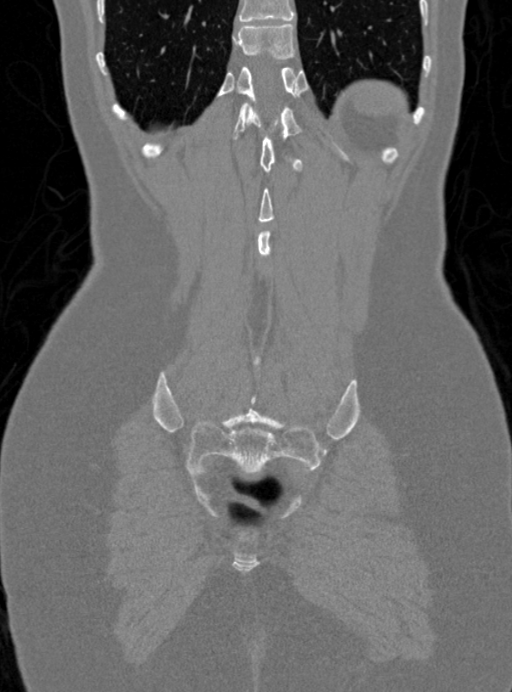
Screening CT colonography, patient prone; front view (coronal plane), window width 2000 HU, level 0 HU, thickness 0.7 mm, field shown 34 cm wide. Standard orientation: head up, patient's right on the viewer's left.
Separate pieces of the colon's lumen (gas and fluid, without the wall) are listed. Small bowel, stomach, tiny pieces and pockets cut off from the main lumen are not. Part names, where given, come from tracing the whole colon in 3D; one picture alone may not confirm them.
Positions are pixels; a box gives two corners and an outline is an SVG path.
Colon lumen: one piece.
1. Colon, near the midline: outline M267 479L268 480L270 479L271 480H273V481L275 483H276V487L278 488L277 489L278 492L276 494L275 498L273 499H269L268 500L260 499L258 498L257 496H255L252 493H250V491L247 488L245 489H240L236 487L237 484H238L241 488L242 486H244L243 488L244 489L246 488H249L250 487V485H256L257 484L262 483L264 481V480V481L266 482L267 481Z; 1.2 cm wide; gas only.